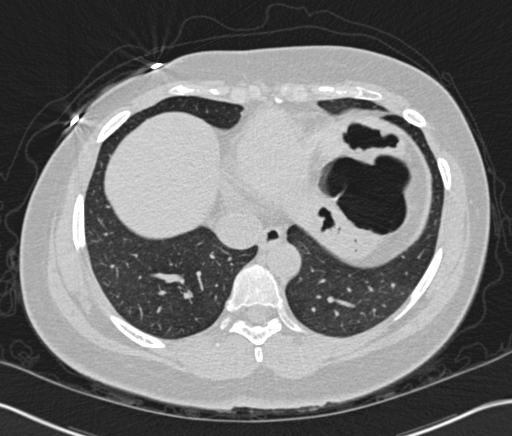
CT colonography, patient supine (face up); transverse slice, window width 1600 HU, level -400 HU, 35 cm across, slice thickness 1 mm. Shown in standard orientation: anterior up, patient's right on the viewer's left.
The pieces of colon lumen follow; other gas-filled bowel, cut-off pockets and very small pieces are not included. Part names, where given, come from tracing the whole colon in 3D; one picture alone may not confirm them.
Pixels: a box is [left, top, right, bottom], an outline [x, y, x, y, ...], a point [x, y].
Height: about 23 cm above the top of the iliac crests. Colon lumen: one piece.
Left colic (splenic) flexure, on the patient's left, at [326, 156, 408, 233]: 4.0 cm wide, gas only.